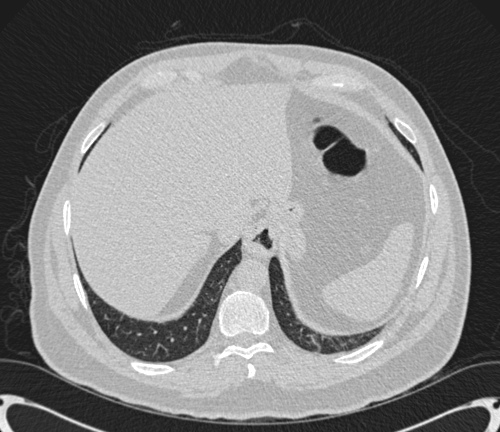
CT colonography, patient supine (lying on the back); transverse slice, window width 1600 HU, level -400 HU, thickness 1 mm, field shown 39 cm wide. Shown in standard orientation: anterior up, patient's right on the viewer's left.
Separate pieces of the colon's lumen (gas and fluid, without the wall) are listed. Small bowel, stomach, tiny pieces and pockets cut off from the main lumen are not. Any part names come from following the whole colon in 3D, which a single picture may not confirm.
Boxes give (left top right bottom), outlines (x y x y ...) and points (x y), in pixels.
Level: about 18 cm above the iliac crests. Colon lumen: one piece.
| Part | Side | Place | Width | Content |
| --- | --- | --- | --- | --- |
| splenic flexure | on the patient's left | outline (328 126 337 130 342 135 341 137 347 139 356 149 364 151 364 164 356 173 349 175 334 172 325 165 323 156 342 138 339 137 324 148 317 147 314 142 316 134 321 127) | 2.4 cm | gas only |